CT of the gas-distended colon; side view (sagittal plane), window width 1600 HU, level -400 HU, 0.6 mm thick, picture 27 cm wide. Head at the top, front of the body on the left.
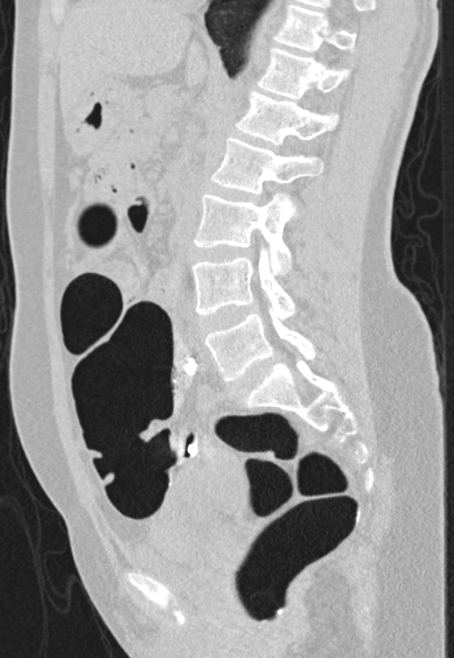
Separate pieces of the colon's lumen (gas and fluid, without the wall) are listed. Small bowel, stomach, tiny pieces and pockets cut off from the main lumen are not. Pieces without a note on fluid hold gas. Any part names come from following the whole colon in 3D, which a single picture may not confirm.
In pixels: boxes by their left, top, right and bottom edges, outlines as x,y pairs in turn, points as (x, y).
The fluid lies against the posterior wall of the bowel, so the patient is supine (face up).
The plane lies in the midline. The open lumen of the colon shows in 7 places.
1. Colon: (l=61, t=273, r=121, b=354); 3.4 cm wide.
2. Colon: outline (141,302,156,304,171,325,186,330,179,336,194,360,195,369,182,381,180,394,175,397,177,410,166,418,150,419,137,434,140,440,149,442,162,430,168,430,167,443,175,460,164,471,167,486,156,510,134,518,118,510,108,496,106,486,115,474,108,471,101,477,97,470,94,459,103,455,86,443,72,378,81,360,107,343,127,311); 5.2 cm wide; fluid fills about 5%, near 150 HU, up to 15 mm deep, fluid at (l=170, t=325, r=195, b=411).
3. Colon: (l=80, t=206, r=115, b=245); 2.1 cm wide.
4. Colon: (l=216, t=414, r=296, b=458); 2.1 cm wide.
5. Rectum: outline (332,497,349,497,355,502,352,529,332,549,305,564,292,577,285,588,283,604,272,616,253,616,241,597,237,577,254,543,270,524,295,506); 3.2 cm wide.
6. Colon: (l=246, t=459, r=291, b=515); 2.3 cm wide.
7. Colon: (l=298, t=453, r=346, b=495); 2.2 cm wide.